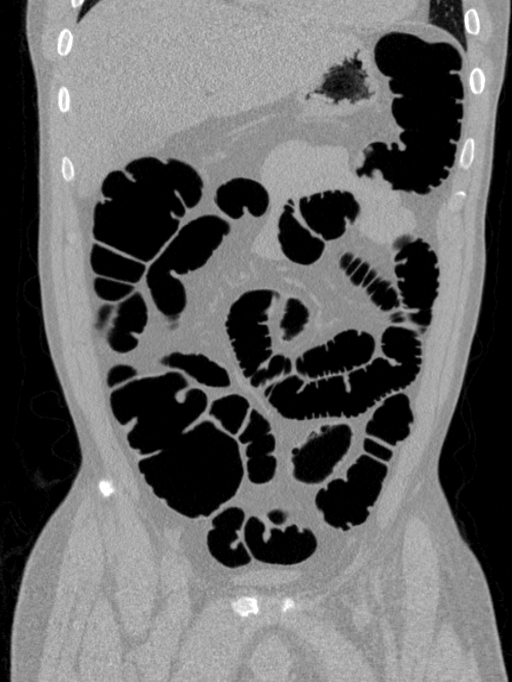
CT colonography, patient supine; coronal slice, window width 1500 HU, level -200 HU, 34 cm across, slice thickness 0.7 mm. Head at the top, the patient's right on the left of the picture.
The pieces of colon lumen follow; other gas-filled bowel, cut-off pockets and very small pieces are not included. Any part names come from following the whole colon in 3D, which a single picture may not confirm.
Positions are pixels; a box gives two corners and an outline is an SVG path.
Colon lumen: 9 pieces.
Ascending colon near the hepatic flexure, on the patient's right, at outline M95 245L110 251L112 254L142 264L144 267L138 279L136 281L123 280L97 273L91 261Z: 1.6 cm wide, gas-filled, no fluid. Hepatic flexure running into the ascending colon, on the patient's right, at outline M142 158H154L162 164L183 163L201 183L199 198L192 206L173 189L184 211L181 216L169 211L170 217L177 220L176 229L145 261L101 241L94 233L96 206L113 199L103 193L104 181L113 171H120L127 180L135 182L126 168Z: 4.4 cm wide, filled with gas. Ascending colon, on the patient's right, at x1=95 y1=279 x2=131 y2=299: 1.3 cm wide, filled with gas. Ascending colon, on the patient's right, at x1=109 y1=365 x2=134 y2=385: 0.9 cm wide, gas only. Cecum near the ascending colon, on the patient's right, at outline M170 373L178 374L185 383L173 395L178 403H183L193 389L205 396L203 410L180 432L184 434L209 423L237 446L242 469L238 485L229 498L208 514L187 516L155 493L139 463L162 450L142 452L132 447L128 436L138 417L121 423L113 411L111 399L116 390L143 378Z: 5.3 cm wide, no fluid. Sigmoid colon, on the patient's left, at outline M362 456L384 465L385 474L372 504L365 507L368 513L363 522L353 524L347 520V529H343L325 519L323 509L317 504V495L321 489L326 492L332 481L347 482L348 470Z: 2.6 cm wide, no fluid. Left colic (splenic) flexure running into the transverse colon, on the patient's left, at outline M393 33L448 44L460 58L459 69L448 71L462 88V97L454 99L461 105L459 135L448 139L455 145L453 160L442 167L445 178L429 183L423 193L393 188L376 167L369 174L357 172L372 144L389 151L393 143L399 151L407 147L392 107L404 95L393 92V77L375 59L377 44Z: 3.8 cm wide, gas only. Sigmoid colon, on the patient's left, at x1=364 y1=439 x2=390 y2=460: 0.8 cm wide, gas only. Sigmoid colon near the descending colon, on the patient's left, at outline M398 394L406 396L412 419L407 423V435L401 439H396L393 444L368 432L367 426L369 421L373 420L377 409L384 405L385 400Z: 2.3 cm wide, gas only.